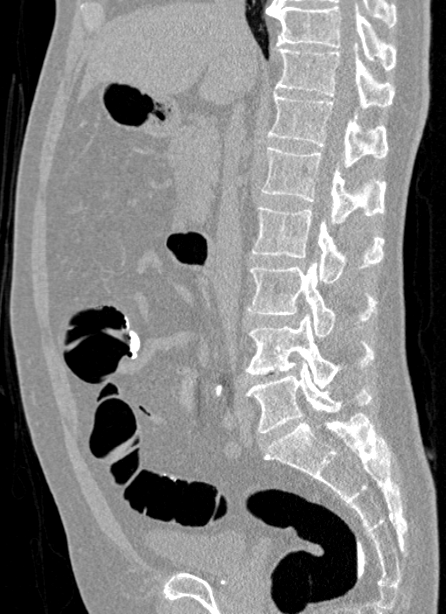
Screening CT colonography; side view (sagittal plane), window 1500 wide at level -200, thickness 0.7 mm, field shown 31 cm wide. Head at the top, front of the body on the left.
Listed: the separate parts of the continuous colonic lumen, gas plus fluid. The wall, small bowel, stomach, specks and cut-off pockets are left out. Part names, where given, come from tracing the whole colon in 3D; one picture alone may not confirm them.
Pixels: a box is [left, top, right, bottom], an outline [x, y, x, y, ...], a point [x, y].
The fluid lies against the back wall of the bowel, so the patient is supine (face up).
The plane lies 1 cm right of the midline. The open lumen of the colon shows in 6 places.
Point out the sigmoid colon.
[90, 398, 135, 457], 2.7 cm wide, gas only; outline [136, 449, 136, 468, 126, 481, 117, 482, 115, 476, 111, 471, 112, 466, 114, 463, 123, 459, 125, 456, 135, 451], 1.3 cm wide, filled with gas; [124, 470, 216, 525], 2.9 cm wide, no fluid; [214, 497, 225, 518], 0.5 cm wide, no fluid.
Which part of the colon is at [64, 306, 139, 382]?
Transverse colon, 3.0 cm wide, fluid fills about 10%, tagged bright, near 1040 HU, up to 10 mm deep, fluid at [125, 320, 139, 356].
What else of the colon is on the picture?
Rectum near the sigmoid colon, outline [267, 490, 283, 491, 321, 505, 339, 517, 359, 540, 364, 560, 361, 577, 343, 594, 308, 601, 294, 613, 278, 607, 272, 597, 272, 574, 280, 561, 290, 553, 303, 551, 321, 557, 325, 551, 319, 543, 299, 536, 292, 525, 269, 524, 252, 513, 247, 506, 249, 497], 3.4 cm wide, about 5% fluid, tagged bright, near 770 HU, up to 7 mm deep, fluid at [355, 540, 364, 580].